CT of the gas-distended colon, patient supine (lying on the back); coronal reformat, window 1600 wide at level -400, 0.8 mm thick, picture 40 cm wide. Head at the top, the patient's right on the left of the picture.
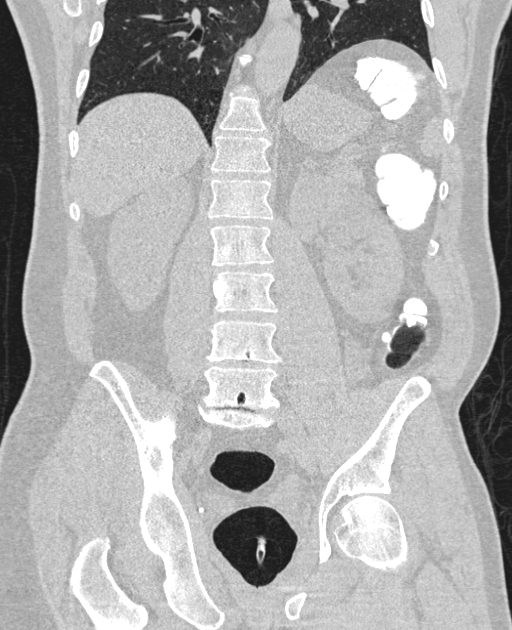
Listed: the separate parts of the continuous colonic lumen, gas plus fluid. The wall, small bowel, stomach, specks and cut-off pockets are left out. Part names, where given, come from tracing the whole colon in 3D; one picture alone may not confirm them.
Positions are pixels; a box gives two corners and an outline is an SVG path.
The open lumen of the colon shows in 5 places.
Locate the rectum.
Near the midline, x1=214 y1=507 x2=296 y2=586 (without the non-lumen island at outline M260 534L267 538L266 553L261 566L257 564L255 558L257 539L254 537Z), 3.1 cm wide, gas-filled, no fluid.
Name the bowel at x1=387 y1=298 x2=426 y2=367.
Descending colon near the sigmoid colon, 2.3 cm wide, part gas, part fluid.
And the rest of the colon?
Rectosigmoid region, near the midline, x1=211 y1=452 x2=273 y2=491, 2.9 cm wide, no fluid.
Descending colon running into the splenic flexure, on the patient's left, outline M365 58L399 62L426 76L418 87L410 109L401 117L386 118L381 111V100L390 96V92L371 93L361 88L355 75L359 60Z, 2.7 cm wide, fluid-filled, almost no gas, tagged (1400 HU).
Descending colon, on the patient's left, x1=376 y1=154 x2=435 y2=228, 2.7 cm wide, fluid-filled, almost no gas, contrast-tagged, about 990 HU.